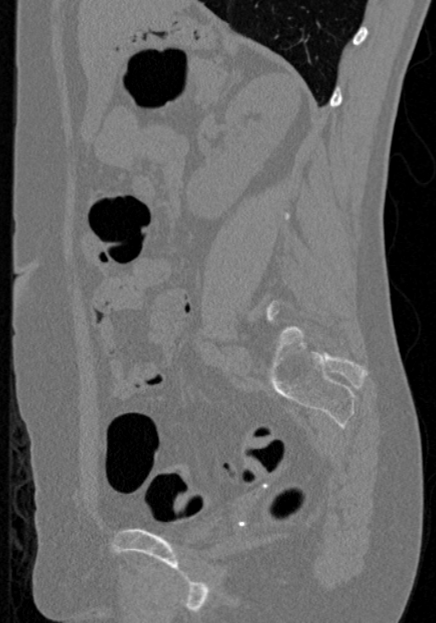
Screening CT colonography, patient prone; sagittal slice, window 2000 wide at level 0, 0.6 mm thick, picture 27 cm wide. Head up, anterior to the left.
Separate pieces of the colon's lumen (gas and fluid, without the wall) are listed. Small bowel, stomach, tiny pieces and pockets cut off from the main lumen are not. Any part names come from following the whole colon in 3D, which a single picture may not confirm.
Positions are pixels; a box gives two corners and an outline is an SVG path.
The plane lies 4 cm left of the midline. The open lumen of the colon shows in 7 places.
Transverse colon at x1=89 y1=196 x2=149 y2=263: 2.7 cm wide, gas-filled, no fluid. Sigmoid colon at x1=106 y1=413 x2=158 y2=492: 3.1 cm wide, gas-filled, no fluid. Splenic flexure at x1=124 y1=49 x2=185 y2=106: 3.3 cm wide, no fluid. Sigmoid colon at outline M159 475H177L186 486L184 490H178L172 499L171 509L175 517L167 521L158 520L146 500L149 487L154 478Z: 1.7 cm wide, gas-filled, no fluid. Sigmoid colon at x1=185 y1=498 x2=201 y2=516: 0.8 cm wide, no fluid. Sigmoid colon at outline M276 440L280 441L282 444V453L279 460L276 462L275 466L269 471L267 467L252 453V450L267 448L273 441Z: 1.1 cm wide, gas only. Rectum at x1=273 y1=491 x2=300 y2=516: 1.2 cm wide, gas-filled, no fluid.